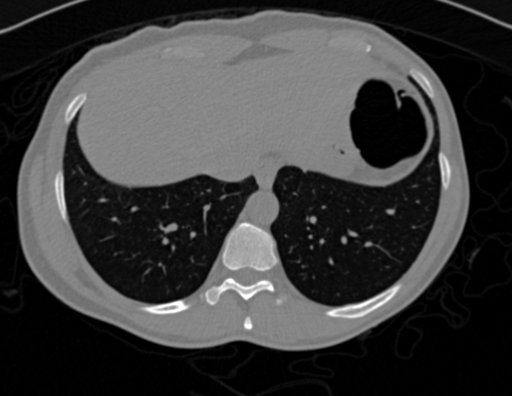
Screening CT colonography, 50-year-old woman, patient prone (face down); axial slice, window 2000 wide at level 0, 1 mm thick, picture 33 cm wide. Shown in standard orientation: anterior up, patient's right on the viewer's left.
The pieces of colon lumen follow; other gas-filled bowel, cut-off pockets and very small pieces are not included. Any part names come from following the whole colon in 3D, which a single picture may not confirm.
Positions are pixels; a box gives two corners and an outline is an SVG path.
The slice lies about 20 cm above the iliac crests. One piece of colon lumen.
Splenic flexure, on the patient's left, at x1=351 y1=80 x2=425 y2=167: 3.7 cm wide, filled with gas.
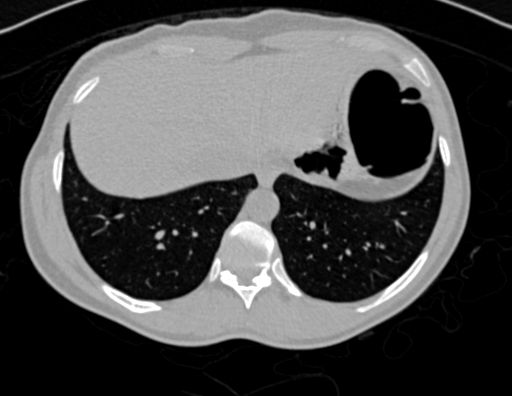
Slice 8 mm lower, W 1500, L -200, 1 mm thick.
Colon lumen: one piece.
Splenic flexure, on the patient's left, at x1=349 y1=70 x2=432 y2=176: 4.5 cm wide, filled with gas.
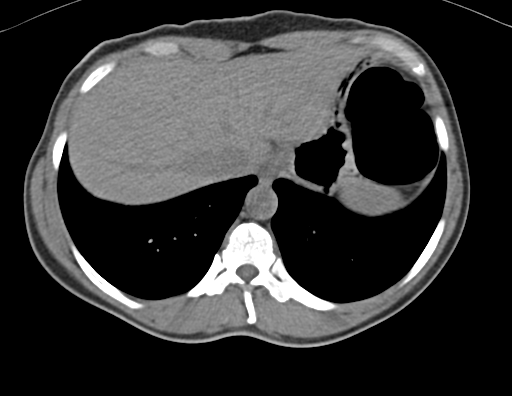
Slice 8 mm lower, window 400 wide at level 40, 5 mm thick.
2 separate pieces of colon lumen.
Splenic flexure, on the patient's left, at x1=349 y1=69 x2=422 y2=110: 2.7 cm wide, gas-filled, no fluid. Descending colon running into the splenic flexure, on the patient's left, at x1=354 y1=112 x2=436 y2=182: 4.3 cm wide, filled with gas.